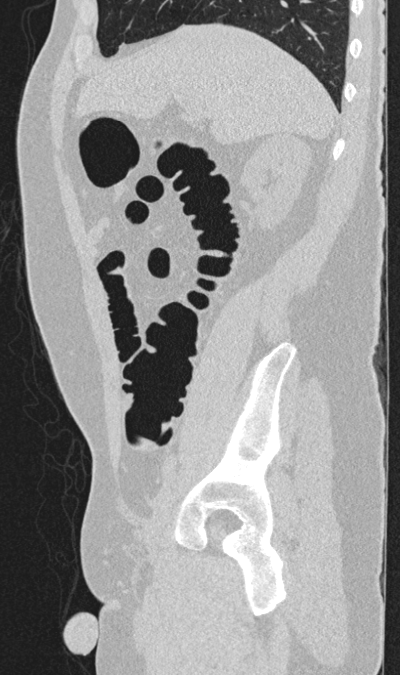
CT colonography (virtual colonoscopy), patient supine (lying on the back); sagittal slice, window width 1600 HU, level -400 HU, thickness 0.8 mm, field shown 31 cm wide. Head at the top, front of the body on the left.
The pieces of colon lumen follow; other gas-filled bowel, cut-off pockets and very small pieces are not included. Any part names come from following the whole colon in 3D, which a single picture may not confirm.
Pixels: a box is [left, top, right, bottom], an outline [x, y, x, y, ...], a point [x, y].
The plane lies 7 cm right of the midline. Colon lumen: 6 pieces.
Loop of colon at [80, 118, 138, 186]: 4.4 cm wide, filled with gas. Loop of colon at outline [173, 302, 190, 309, 197, 321, 195, 353, 187, 356, 191, 376, 184, 386, 184, 396, 177, 399, 182, 410, 178, 416, 171, 415, 160, 423, 160, 436, 171, 430, 166, 443, 159, 445, 139, 434, 131, 443, 126, 413, 135, 399, 132, 391, 122, 387, 132, 384, 123, 371, 144, 349, 149, 353, 157, 351, 147, 342, 146, 331, 152, 323, 167, 324, 159, 313]: 4.2 cm wide, gas only. Loop of colon at outline [176, 143, 201, 149, 214, 164, 208, 174, 220, 175, 227, 182, 228, 193, 221, 202, 229, 205, 228, 212, 233, 215, 229, 221, 235, 223, 238, 236, 233, 240, 236, 247, 230, 253, 201, 248, 198, 238, 204, 230, 194, 227, 192, 221, 196, 215, 186, 214, 185, 203, 180, 199, 191, 186, 187, 184, 175, 190, 173, 185, 183, 170, 168, 177, 158, 168, 159, 157]: 2.7 cm wide, gas only. Loop of colon at [188, 291, 207, 308]: 1.1 cm wide, gas-filled, no fluid. Loop of colon at [197, 279, 213, 290]: 0.7 cm wide, no fluid. Loop of colon at [198, 255, 231, 276]: 1.5 cm wide, no fluid.